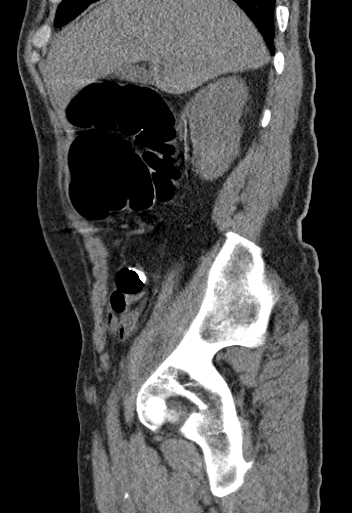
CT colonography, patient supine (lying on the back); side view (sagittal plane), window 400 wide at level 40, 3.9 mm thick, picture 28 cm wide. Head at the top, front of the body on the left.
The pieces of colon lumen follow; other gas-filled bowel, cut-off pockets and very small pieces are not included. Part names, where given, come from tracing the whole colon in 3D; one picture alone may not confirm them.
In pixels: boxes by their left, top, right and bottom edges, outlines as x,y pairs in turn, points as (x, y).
The plane lies 7 cm right of the midline. 5 separate pieces of colon lumen.
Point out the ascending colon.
(l=70, t=131, r=151, b=208), 4.9 cm wide, gas only; outline (72,186,79,189,89,200,96,204,104,213,101,216,97,217,90,217,82,214,77,209,72,200), 1.3 cm wide, gas only; outline (148,154,152,154,161,161,166,162,175,171,172,173,169,171,165,175,165,177,171,185,171,195,167,198,160,198,158,195,158,189,153,174,160,173,146,160,145,157), 1.1 cm wide, filled with gas.
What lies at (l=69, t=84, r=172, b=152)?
Hepatic flexure, 3.3 cm wide, no fluid.
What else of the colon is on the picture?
Cecum, (l=118, t=271, r=140, b=291), 1.5 cm wide, gas-filled; some tagged residue lies along the wall.